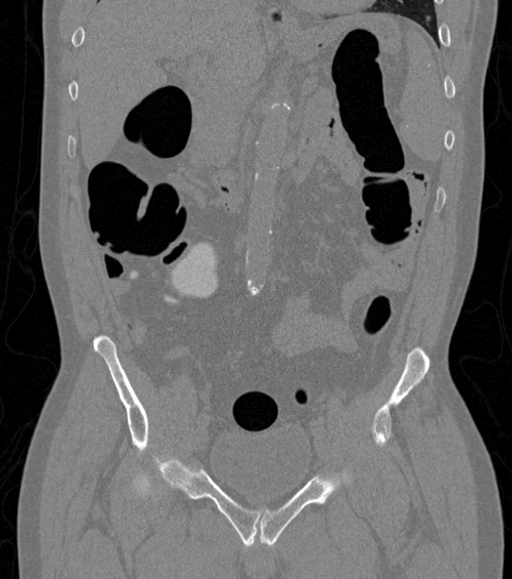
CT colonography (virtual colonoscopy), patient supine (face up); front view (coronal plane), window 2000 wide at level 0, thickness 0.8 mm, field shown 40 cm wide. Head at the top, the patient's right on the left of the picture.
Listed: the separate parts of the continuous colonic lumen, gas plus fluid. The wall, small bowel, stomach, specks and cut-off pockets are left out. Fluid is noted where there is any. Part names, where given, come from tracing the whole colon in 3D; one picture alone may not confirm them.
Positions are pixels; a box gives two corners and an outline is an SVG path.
8 separate pieces of colon lumen.
1. Ascending colon near the cecum, on the patient's right: x1=88 y1=162 x2=185 y2=255; 4.0 cm wide.
2. Right colic (hepatic) flexure, on the patient's right: x1=124 y1=86 x2=190 y2=157; 4.3 cm wide.
3. Cecum, on the patient's right: x1=170 y1=245 x2=217 y2=296; 3.1 cm wide; fluid-filled, almost no gas, tagged (320 HU).
4. Sigmoid colon, near the midline: x1=233 y1=391 x2=277 y2=430; 3.0 cm wide.
5. Sigmoid colon, on the patient's left: x1=296 y1=390 x2=305 y2=402; 0.7 cm wide.
6. Descending colon running into the splenic flexure, on the patient's left: outline M355 30L369 32L377 42L378 52L373 59L381 76L382 106L403 155L402 167L393 172L365 167V157L356 149L342 122L332 66L341 43Z; 3.6 cm wide.
7. Descending colon, on the patient's left: x1=363 y1=180 x2=410 y2=243; 3.2 cm wide.
8. Junction of the sigmoid and descending colon, on the patient's left: x1=365 y1=296 x2=389 y2=332; 1.6 cm wide.